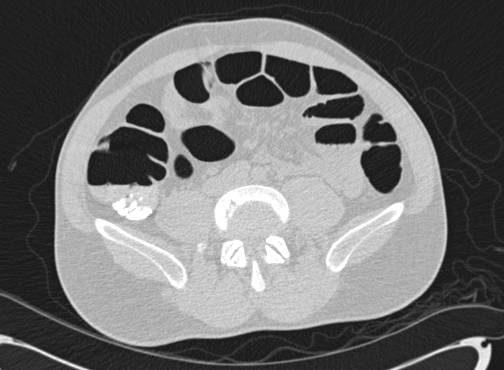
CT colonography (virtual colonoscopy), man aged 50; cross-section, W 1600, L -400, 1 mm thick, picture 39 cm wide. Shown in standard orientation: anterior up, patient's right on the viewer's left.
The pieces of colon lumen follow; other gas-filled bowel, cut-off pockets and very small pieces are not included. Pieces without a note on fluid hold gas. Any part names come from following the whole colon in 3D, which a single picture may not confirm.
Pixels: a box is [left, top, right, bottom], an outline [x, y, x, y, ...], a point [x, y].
Position: supine (lying on the back), as the fluid layers on the back side.
Height: about 1 cm below the top of the iliac crests. The open lumen of the colon shows in 4 places.
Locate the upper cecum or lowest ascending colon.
On the patient's right, [88, 127, 167, 220], 4.3 cm wide, 35% of it is fluid, about 180 HU, up to 31 mm deep, fluid at [88, 181, 159, 220]; cecum near the ascending colon, on the patient's right, [126, 104, 164, 131], 1.7 cm wide.
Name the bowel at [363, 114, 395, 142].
Sigmoid-descending junction, 1.5 cm wide.
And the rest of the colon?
Sigmoid-descending junction, on the patient's left, [361, 145, 400, 192], 2.8 cm wide.